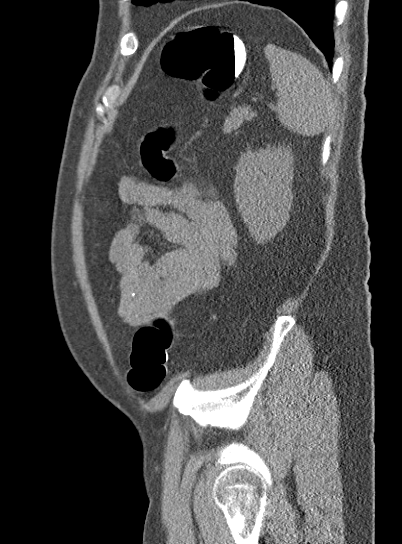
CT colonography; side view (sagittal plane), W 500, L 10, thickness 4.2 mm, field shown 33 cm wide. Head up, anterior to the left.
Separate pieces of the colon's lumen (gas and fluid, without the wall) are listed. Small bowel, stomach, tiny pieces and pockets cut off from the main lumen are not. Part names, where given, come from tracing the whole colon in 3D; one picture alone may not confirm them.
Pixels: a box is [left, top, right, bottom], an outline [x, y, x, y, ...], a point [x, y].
Patient supine (lying on the back): fluid settles along the back wall.
The plane lies 11 cm left of the midline. The open lumen of the colon shows in 3 places.
Sigmoid-descending junction at [129, 328, 169, 389]: 2.6 cm wide, filled with gas. Descending colon at outline [162, 131, 169, 133, 170, 137, 165, 141, 166, 147, 163, 148, 159, 146, 158, 149, 160, 156, 165, 161, 169, 161, 172, 166, 170, 176, 165, 179, 161, 179, 152, 174, 143, 162, 143, 156, 141, 153, 142, 144, 148, 141, 146, 136, 151, 134, 160, 136]: 1.5 cm wide, gas-filled, no fluid. Splenic flexure at [162, 28, 244, 87]: 3.2 cm wide, 10% of it is fluid, tagged bright, near 910 HU, up to 11 mm deep, fluid at [232, 36, 244, 76].